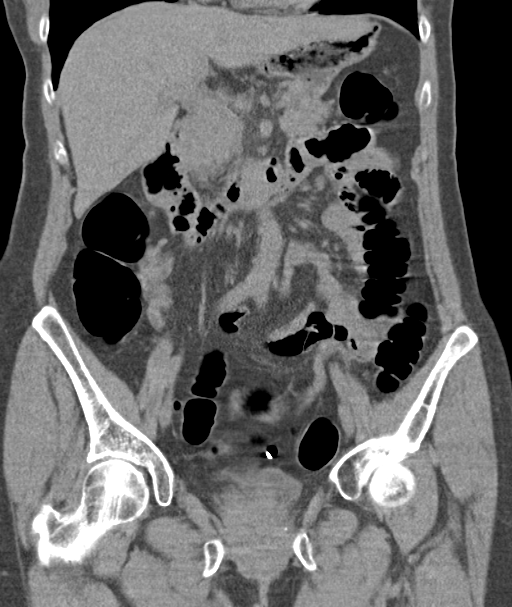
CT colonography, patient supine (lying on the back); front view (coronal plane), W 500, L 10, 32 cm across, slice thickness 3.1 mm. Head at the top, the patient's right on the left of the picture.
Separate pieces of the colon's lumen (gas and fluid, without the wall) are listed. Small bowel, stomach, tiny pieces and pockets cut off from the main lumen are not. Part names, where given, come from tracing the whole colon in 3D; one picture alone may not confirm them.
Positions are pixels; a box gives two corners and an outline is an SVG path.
Colon lumen: 9 pieces.
| Part | Side | Place | Width | Content |
| --- | --- | --- | --- | --- |
| ascending colon | on the patient's right | x1=75 y1=251 x2=139 y2=337 | 3.0 cm | no fluid |
| hepatic flexure | on the patient's right | outline M112 196L128 198L144 220L145 230L143 231L142 224L137 221L134 227L135 236L128 242L129 246L135 243L141 245L140 253L133 259L119 258L112 255L113 252L100 242L94 241L89 245L85 240L83 232L88 215L97 206L102 209L111 206L109 198Z | 2.5 cm | gas only |
| sigmoid colon | on the patient's right | x1=184 y1=400 x2=214 y2=442 | 1.6 cm | no fluid |
| sigmoid colon | on the patient's right | outline M213 356L221 361V363L218 364L223 370L222 377L219 383L210 385L209 387L213 391L211 396L200 395L199 393L194 391V388L200 383L199 379L204 372L206 365L212 359Z | 1.2 cm | gas-filled, no fluid |
| sigmoid colon | on the patient's left | x1=300 y1=423 x2=336 y2=468 | 2.0 cm | filled with gas |
| left colic (splenic) flexure | on the patient's left | x1=341 y1=74 x2=390 y2=117 | 2.1 cm | gas-filled, no fluid |
| transverse colon | on the patient's left | outline M381 224H386L394 232L392 238L405 242L408 254L398 264L402 266V273L392 277L402 286L401 290L392 292L397 300L389 302L376 313L367 315L361 309V305L369 301L363 291L369 280L380 283L382 279L370 273L369 269L373 264L367 262L365 255L376 250L374 247L365 246L366 234L377 231Z | 1.8 cm | filled with gas |
| sigmoid colon near the descending colon | on the patient's left | outline M407 319L421 324L423 329L418 334L420 345L416 350L417 356L414 360L410 359L406 362L410 369L402 378L393 370H386L383 364L377 363V356L382 343L392 344L395 342V339L391 337V333L399 325L405 327Z | 1.6 cm | gas-filled, no fluid |
| sigmoid colon | on the patient's left | x1=379 y1=375 x2=396 y2=390 | 0.8 cm | gas only |